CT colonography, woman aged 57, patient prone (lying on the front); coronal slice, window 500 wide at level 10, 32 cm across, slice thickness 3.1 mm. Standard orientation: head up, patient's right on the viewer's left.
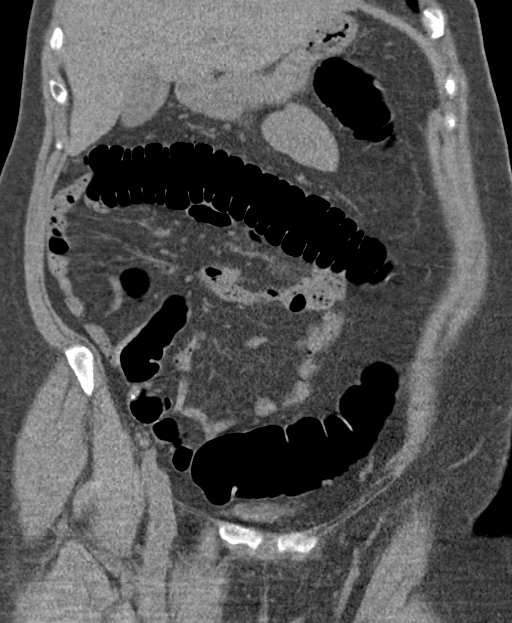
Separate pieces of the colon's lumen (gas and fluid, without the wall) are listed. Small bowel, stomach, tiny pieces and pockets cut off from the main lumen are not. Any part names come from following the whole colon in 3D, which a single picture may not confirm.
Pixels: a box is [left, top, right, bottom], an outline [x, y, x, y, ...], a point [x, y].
4 separate pieces of colon lumen.
1. Transverse colon, across the midline: outline [176, 143, 191, 145, 192, 152, 210, 147, 212, 156, 223, 152, 243, 168, 254, 166, 261, 175, 299, 189, 304, 200, 320, 198, 328, 205, 325, 215, 332, 209, 343, 215, 337, 230, 347, 220, 354, 224, 345, 242, 359, 233, 356, 252, 365, 239, 376, 242, 381, 263, 369, 277, 358, 278, 347, 266, 334, 268, 336, 259, 318, 263, 321, 250, 307, 259, 308, 241, 293, 255, 282, 246, 289, 228, 272, 243, 266, 236, 270, 223, 261, 233, 259, 219, 246, 222, 249, 202, 236, 218, 230, 213, 233, 194, 221, 210, 213, 204, 215, 191, 206, 199, 205, 186, 199, 201, 187, 188, 183, 208, 167, 204, 166, 186, 162, 202, 156, 191, 153, 201, 146, 201, 142, 184, 140, 201, 125, 189, 127, 204, 116, 190, 113, 205, 100, 190, 95, 197, 89, 192, 98, 174, 90, 156, 96, 148, 105, 147, 108, 154, 120, 147, 118, 160, 128, 151, 132, 162, 136, 148, 145, 160, 146, 148, 159, 145, 159, 154, 166, 148, 170, 161]; 2.7 cm wide; filled with gas.
2. Cecum, on the patient's right: [126, 272, 143, 291]; 1.0 cm wide; gas-filled, no fluid.
3. Sigmoid colon near the descending colon, on the patient's left: outline [377, 367, 390, 372, 394, 380, 387, 410, 363, 452, 332, 475, 321, 477, 317, 485, 296, 493, 283, 490, 248, 497, 238, 495, 240, 487, 234, 483, 220, 503, 210, 499, 195, 480, 196, 455, 210, 441, 223, 436, 245, 435, 274, 426, 282, 431, 284, 443, 290, 446, 288, 429, 305, 420, 319, 423, 329, 445, 332, 441, 327, 423, 331, 420, 340, 421, 355, 435, 342, 410, 342, 400, 352, 388, 363, 388, 366, 372]; 3.9 cm wide; gas only.
4. Left colic (splenic) flexure, on the patient's left: outline [332, 59, 343, 61, 356, 70, 373, 88, 386, 111, 386, 121, 368, 136, 357, 136, 358, 128, 344, 123, 316, 89, 319, 69, 325, 61]; 2.7 cm wide; no fluid.